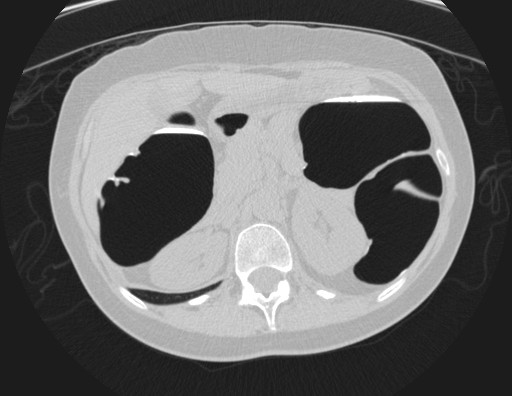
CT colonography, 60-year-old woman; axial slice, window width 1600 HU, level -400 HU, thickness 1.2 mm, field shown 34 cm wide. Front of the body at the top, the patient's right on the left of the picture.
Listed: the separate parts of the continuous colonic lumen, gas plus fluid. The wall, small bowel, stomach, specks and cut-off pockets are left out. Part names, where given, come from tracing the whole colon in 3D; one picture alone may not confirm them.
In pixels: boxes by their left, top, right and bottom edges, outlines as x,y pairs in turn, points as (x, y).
Patient prone (face down): fluid settles along the front wall.
Level: about 11 cm above the top of the iliac crests. The open lumen of the colon shows in 4 places.
Right colic (hepatic) flexure, on the patient's right, at (l=99, t=128, r=213, b=265): 5.6 cm wide, a little fluid, tagged (860 HU), up to 5 mm deep, fluid at (l=154, t=128, r=202, b=135). Right colic (hepatic) flexure, on the patient's right, at (l=171, t=114, r=193, b=123): 0.6 cm wide, gas-filled, no fluid. Transverse colon, on the patient's left, at (l=299, t=96, r=429, b=188): 5.5 cm wide, fluid fills about 5%, tagged (660 HU), up to 5 mm deep, fluid at (l=323, t=96, r=400, b=102). Descending colon, on the patient's left, at (l=354, t=155, r=441, b=283): 4.1 cm wide, gas-filled, no fluid.